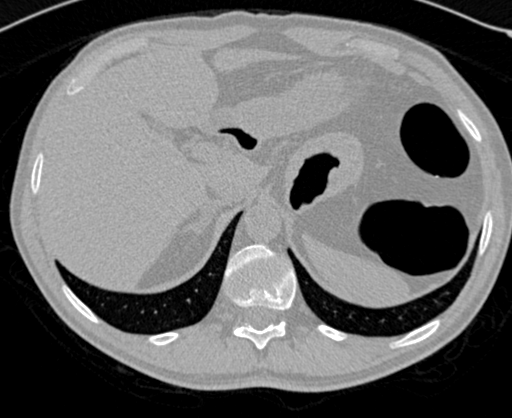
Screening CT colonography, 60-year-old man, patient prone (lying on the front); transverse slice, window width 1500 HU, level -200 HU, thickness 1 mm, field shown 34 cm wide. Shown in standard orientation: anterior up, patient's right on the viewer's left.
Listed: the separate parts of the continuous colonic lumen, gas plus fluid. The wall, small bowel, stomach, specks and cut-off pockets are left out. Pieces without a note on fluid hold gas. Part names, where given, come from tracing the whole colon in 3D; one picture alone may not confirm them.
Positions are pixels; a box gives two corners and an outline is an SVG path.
Height: about 17 cm above the iliac crests. Colon lumen: 2 pieces.
Descending colon near the splenic flexure, on the patient's left, at x1=360 y1=200 x2=468 y2=274: 4.4 cm wide. Transverse colon near the splenic flexure, on the patient's left, at x1=400 y1=103 x2=468 y2=176: 3.5 cm wide.
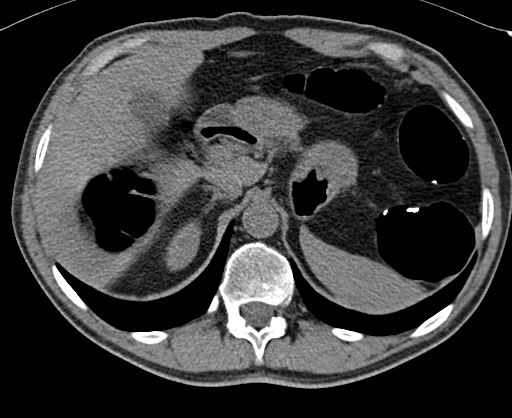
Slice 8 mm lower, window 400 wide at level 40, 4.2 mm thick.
Colon lumen: 5 pieces.
Right colic (hepatic) flexure, on the patient's right, at outline M105 179L119 194L147 199V224L138 233L131 234L120 226L109 225L99 214L93 217L89 212L85 198L94 188V184H104Z: 2.2 cm wide. Right colic (hepatic) flexure, on the patient's right, at x1=103 y1=227 x2=128 y2=244: 0.9 cm wide. Transverse colon, on the patient's left, at x1=307 y1=71 x2=379 y2=110: 2.5 cm wide. Descending colon, on the patient's left, at x1=380 y1=204 x2=472 y2=280: 4.5 cm wide, gas-filled; some tagged residue lies along the wall. Transverse colon near the splenic flexure, on the patient's left, at x1=400 y1=107 x2=467 y2=181: 3.8 cm wide.
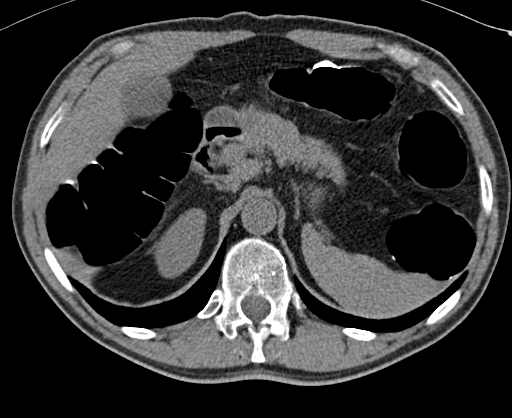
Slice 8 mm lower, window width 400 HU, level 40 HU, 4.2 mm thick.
4 separate pieces of colon lumen.
Transverse colon running into the right colic (hepatic) flexure, on the patient's right, at outline M185 109L196 113L200 136L193 149L173 150L188 157L179 177L173 180L162 173L154 176L171 186L164 199L145 188L139 189L140 195L158 202L162 209L144 236L134 229L130 231L138 243L111 261L99 250L102 262H94L78 241L56 242L50 234L49 216L52 203L63 189L69 187L77 194L84 213L88 214L90 206L81 191L80 177L93 165L105 173L107 168L99 160L110 151L125 156L117 144L127 133L144 134L169 114Z: 3.5 cm wide. Transverse colon, on the patient's left, at outline M321 62L332 63L341 70L361 69L379 77L392 89V96L375 114L350 117L283 94L272 86L275 75L280 72L301 70L309 78L314 66Z: 3.2 cm wide, a little fluid, tagged bright, near 890 HU, up to 6 mm deep, fluid at x1=314 y1=62 x2=340 y2=70. Descending colon, on the patient's left, at x1=390 y1=205 x2=473 y2=277: 3.4 cm wide. Transverse colon near the splenic flexure, on the patient's left, at x1=400 y1=112 x2=464 y2=185: 3.8 cm wide.